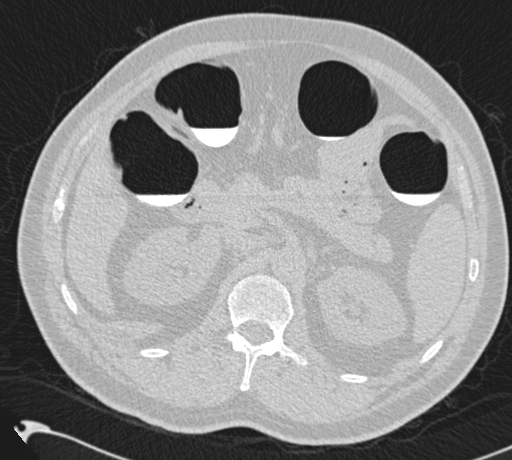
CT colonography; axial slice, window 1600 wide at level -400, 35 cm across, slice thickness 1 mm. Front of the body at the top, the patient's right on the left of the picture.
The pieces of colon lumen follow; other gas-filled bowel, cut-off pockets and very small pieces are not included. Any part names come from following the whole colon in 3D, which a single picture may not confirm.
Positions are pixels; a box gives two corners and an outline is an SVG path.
Patient supine: fluid settles along the posterior wall.
Height: about 12 cm above the top of the iliac crests. Colon lumen: 4 pieces.
Ascending colon near the hepatic flexure, on the patient's right, at x1=110 y1=111 x2=197 y2=207: 4.6 cm wide, about 10% fluid, tagged (730 HU), up to 11 mm deep, fluid at x1=135 y1=192 x2=186 y2=207. Transverse colon near the hepatic flexure, on the patient's right, at x1=155 y1=63 x2=241 y2=146: 4.0 cm wide, about 15% fluid, tagged bright, near 700 HU, up to 14 mm deep, fluid at x1=191 y1=126 x2=236 y2=146. Transverse colon, on the patient's left, at x1=299 y1=61 x2=376 y2=135: 4.9 cm wide, gas, with bright residue at its wall. Descending colon, on the patient's left, at x1=380 y1=132 x2=446 y2=205: 4.2 cm wide, fluid fills about 10%, contrast-tagged, about 620 HU, up to 11 mm deep, fluid at x1=392 y1=190 x2=439 y2=205.